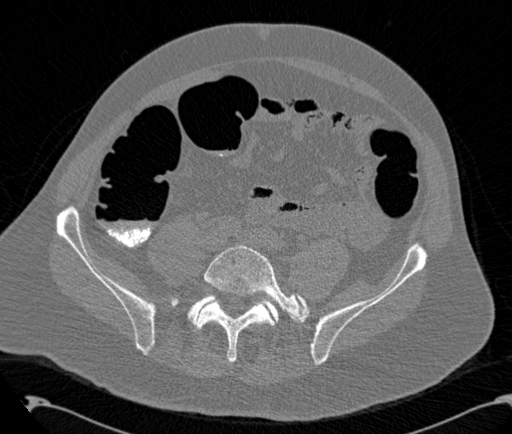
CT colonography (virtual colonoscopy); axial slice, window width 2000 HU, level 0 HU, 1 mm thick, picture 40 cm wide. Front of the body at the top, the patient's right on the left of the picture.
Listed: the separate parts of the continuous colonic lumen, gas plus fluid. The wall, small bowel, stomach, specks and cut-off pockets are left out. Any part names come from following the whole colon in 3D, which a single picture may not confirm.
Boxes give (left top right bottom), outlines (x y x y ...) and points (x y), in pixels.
Patient supine (face up): fluid settles along the back wall.
Level: about 3 cm below the iliac crests. The open lumen of the colon shows in 3 places.
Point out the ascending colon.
On the patient's right, outline (153 106 162 106 173 115 180 134 179 154 173 169 152 178 155 183 165 181 168 186 156 224 143 242 127 247 100 226 96 215 97 206 104 210 108 207 99 199 100 188 113 186 107 182 108 176 102 176 102 164 107 154 115 153 116 140 128 136 134 119), 4.3 cm wide, about 15% fluid, tagged bright, near 760 HU, up to 24 mm deep, fluid at (98 217 157 247).
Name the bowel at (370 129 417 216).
Sigmoid-descending junction, 3.1 cm wide, gas only.
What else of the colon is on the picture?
Cecum, on the patient's right, (178 76 257 149), 4.3 cm wide, no fluid.